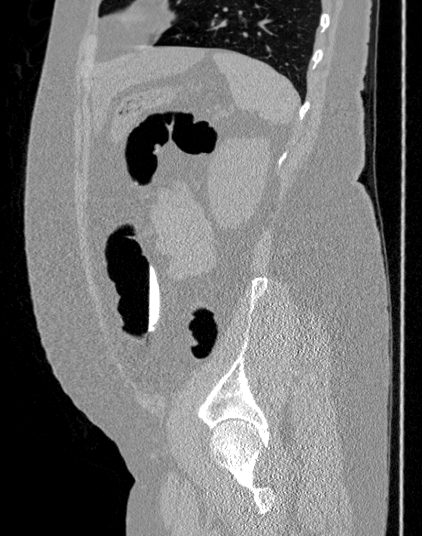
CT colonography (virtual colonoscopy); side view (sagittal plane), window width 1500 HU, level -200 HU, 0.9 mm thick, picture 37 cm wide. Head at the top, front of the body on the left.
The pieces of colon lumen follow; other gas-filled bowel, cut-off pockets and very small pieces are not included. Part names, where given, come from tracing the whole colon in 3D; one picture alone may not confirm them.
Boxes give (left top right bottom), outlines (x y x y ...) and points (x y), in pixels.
Patient supine (face up): fluid settles along the back wall.
The plane lies 9 cm left of the midline. Colon lumen: 3 pieces.
1. Transverse colon: outline (124 226 132 228 133 234 123 236 137 243 140 254 154 270 158 286 157 319 152 330 140 335 123 329 125 322 118 310 121 295 108 271 107 242 110 235); 3.5 cm wide; about 15% fluid, contrast-tagged, about 1160 HU, up to 11 mm deep, fluid at (147 267 159 331).
2. Left colic (splenic) flexure running into the transverse colon: outline (167 113 192 115 193 124 206 122 215 133 213 148 209 152 191 153 179 147 172 138 175 125 175 116 172 114 169 124 164 123 167 140 162 145 155 143 151 151 156 158 156 167 149 180 140 183 129 172 126 157 128 137 148 116); 2.6 cm wide; gas only.
3. Junction of the sigmoid and descending colon: (189 309 216 357); 2.1 cm wide; filled with gas.